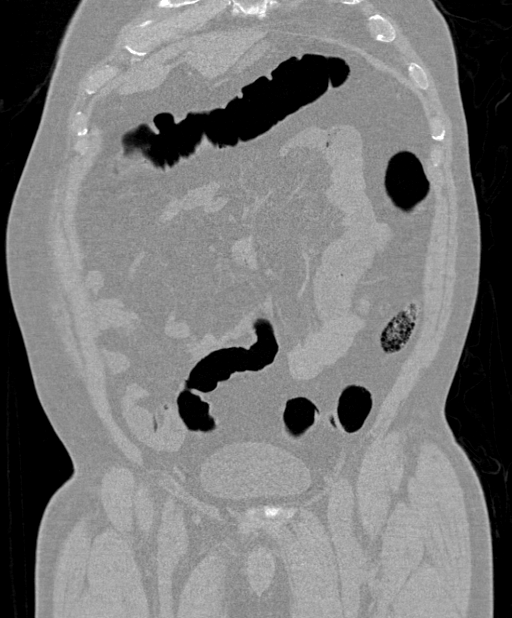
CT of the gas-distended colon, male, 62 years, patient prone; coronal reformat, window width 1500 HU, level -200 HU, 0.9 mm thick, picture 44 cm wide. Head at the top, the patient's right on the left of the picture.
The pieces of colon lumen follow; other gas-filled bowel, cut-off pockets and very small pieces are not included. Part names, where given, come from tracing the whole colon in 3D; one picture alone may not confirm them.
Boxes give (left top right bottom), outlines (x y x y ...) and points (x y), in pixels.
Colon lumen: 7 pieces.
1. Colon, across the midline: outline (307 54 343 60 348 67 346 77 337 86 329 77 325 90 314 100 287 113 252 138 238 137 234 144 222 143 220 147 203 131 193 150 179 153 171 165 165 159 162 165 156 163 146 152 150 149 148 143 136 145 126 140 143 126 158 135 160 130 154 122 157 114 170 114 178 125 188 114 225 109 230 101 243 97 243 87 262 76 271 81 272 72 282 62 292 57 301 60); 4.0 cm wide; gas-filled, no fluid.
2. Colon, on the patient's right: (178 390 213 430); 2.2 cm wide; gas only.
3. Colon, near the midline: outline (262 322 268 323 277 345 271 362 262 368 234 370 226 379 218 380 208 391 187 386 186 381 189 380 191 371 211 353 233 347 249 350 258 341 255 326); 2.4 cm wide; no fluid.
4. Colon, on the patient's left: (284 397 316 434); 2.5 cm wide; gas-filled, no fluid.
5. Colon, on the patient's left: (338 386 371 431); 2.7 cm wide; gas-filled, no fluid.
6. Colon, on the patient's left: outline (400 319 404 319 410 322 410 324 412 323 413 325 409 330 410 334 403 342 392 343 394 346 398 345 398 348 394 346 391 347 390 344 385 343 385 341 381 340 385 337 382 333 388 333 387 328 390 326 390 323 394 323 396 320 398 320 399 323 403 323 405 321 404 319 402 321); 1.7 cm wide; both gas and fluid.
7. Colon, on the patient's left: (385 152 428 209); 3.4 cm wide; gas-filled, no fluid.